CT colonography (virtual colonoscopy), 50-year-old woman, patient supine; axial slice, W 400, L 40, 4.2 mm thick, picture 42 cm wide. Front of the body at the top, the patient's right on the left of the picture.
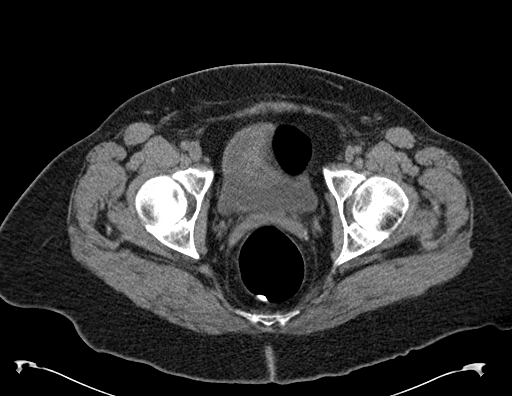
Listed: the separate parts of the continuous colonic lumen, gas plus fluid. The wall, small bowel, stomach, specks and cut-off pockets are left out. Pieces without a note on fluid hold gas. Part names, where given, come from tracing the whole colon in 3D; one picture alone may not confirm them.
In pixels: boxes by their left, top, right and bottom edges, outlines as x,y pairs in turn, points as (x, y).
Level: about 13 cm below the iliac crests. Colon lumen: 2 pieces.
| Part | Side | Place | Width | Content |
| --- | --- | --- | --- | --- |
| rectum | near the midline | (l=241, t=230, r=302, b=299) | 4.9 cm | a little fluid, tagged (680 HU), up to 6 mm deep, fluid at (l=258, t=293, r=265, b=299) |
| sigmoid colon | on the patient's left | (l=277, t=128, r=308, b=168) | 2.5 cm | gas |
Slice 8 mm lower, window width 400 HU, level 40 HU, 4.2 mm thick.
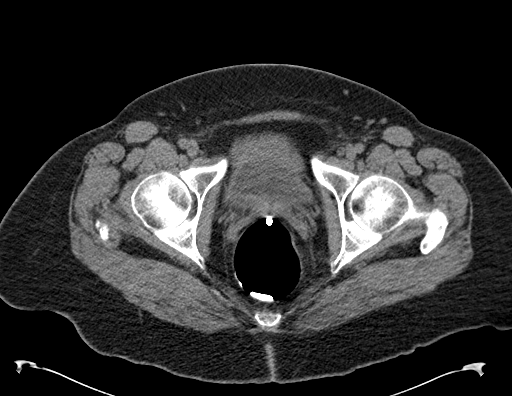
The open lumen of the colon shows in one place.
| Part | Side | Place | Width | Content |
| --- | --- | --- | --- | --- |
| rectum | near the midline | (l=235, t=219, r=298, b=300) | 4.8 cm | fluid fills about 5%, tagged bright, near 870 HU, up to 9 mm deep, fluid at (l=249, t=290, r=273, b=300) |
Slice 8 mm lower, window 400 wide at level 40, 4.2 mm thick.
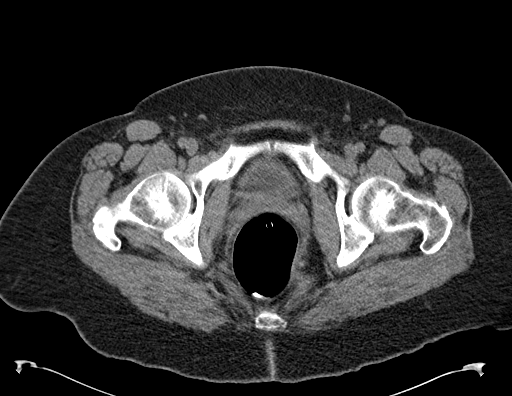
The open lumen of the colon shows in one place.
| Part | Side | Place | Width | Content |
| --- | --- | --- | --- | --- |
| rectum | near the midline | (l=234, t=216, r=296, b=297) | 4.7 cm | under 5% fluid, tagged (270 HU), up to 7 mm deep, fluid at (l=252, t=290, r=264, b=297) |